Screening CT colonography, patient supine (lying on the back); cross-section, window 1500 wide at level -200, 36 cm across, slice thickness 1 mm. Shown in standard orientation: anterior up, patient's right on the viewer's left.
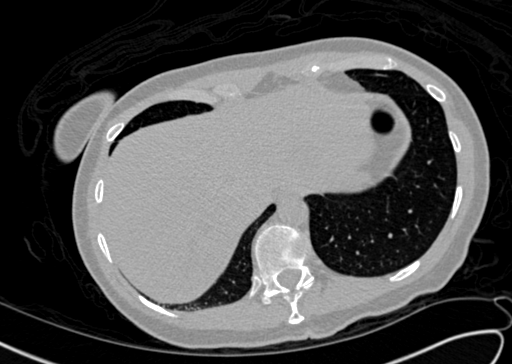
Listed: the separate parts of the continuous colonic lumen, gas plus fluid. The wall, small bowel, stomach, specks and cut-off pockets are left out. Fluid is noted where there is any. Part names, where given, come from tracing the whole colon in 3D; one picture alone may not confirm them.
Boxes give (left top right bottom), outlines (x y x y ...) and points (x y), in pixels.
Level: about 18 cm above the iliac crests. Colon lumen: one piece.
Left colic (splenic) flexure, on the patient's left, at (372 112 392 132): 1.4 cm wide.